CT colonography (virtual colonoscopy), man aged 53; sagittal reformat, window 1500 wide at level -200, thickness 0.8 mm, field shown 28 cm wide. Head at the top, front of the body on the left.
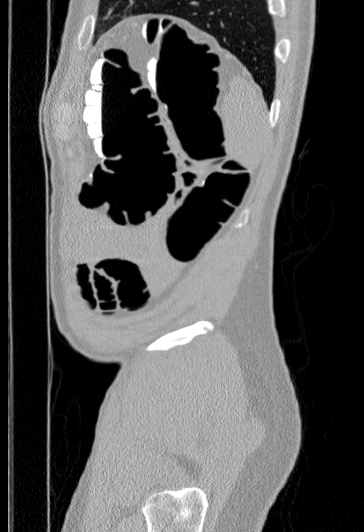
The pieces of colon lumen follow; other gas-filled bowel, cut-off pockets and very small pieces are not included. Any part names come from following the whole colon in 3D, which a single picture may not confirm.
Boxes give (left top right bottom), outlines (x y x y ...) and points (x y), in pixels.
Position: prone (lying on the front), as the fluid layers on the front side.
The plane lies 13 cm left of the midline. The open lumen of the colon shows in 5 places.
| Part | Place | Width | Content |
| --- | --- | --- | --- |
| colonic loop | outline (110 49 124 52 128 68 137 74 140 85 131 87 130 93 147 89 155 100 155 111 146 117 158 118 154 125 162 127 168 147 161 152 171 153 174 158 173 190 165 193 164 203 153 214 145 211 144 219 138 223 129 221 126 210 121 211 124 224 114 221 108 213 107 201 86 207 79 200 83 184 94 185 98 165 102 171 114 174 104 162 122 158 121 153 99 156 83 119 85 94 93 85 91 71) | 4.7 cm | 15% of it is fluid, tagged (880 HU), up to 20 mm deep, fluid at (83 55 107 157) |
| colonic loop | (142 19 157 42) | 1.1 cm | 30% of it is fluid, contrast-tagged, about 570 HU, up to 5 mm deep, fluid at (142 24 147 38) |
| colonic loop | outline (174 25 192 43 206 45 205 52 217 56 218 64 211 69 216 73 218 89 212 109 221 125 222 156 189 156 169 117 168 104 150 84 148 62 160 56 164 35) | 4.7 cm | fluid fills about 5%, tagged bright, near 940 HU, up to 10 mm deep, fluid at (147 58 159 88) |
| colonic loop | outline (216 172 247 173 247 185 237 205 224 197 221 199 233 208 231 213 225 221 217 222 220 226 193 258 179 260 167 245 169 220 193 188 203 187 208 176) | 3.3 cm | filled with gas |
| colonic loop | (222 161 243 169) | 0.6 cm | no fluid |